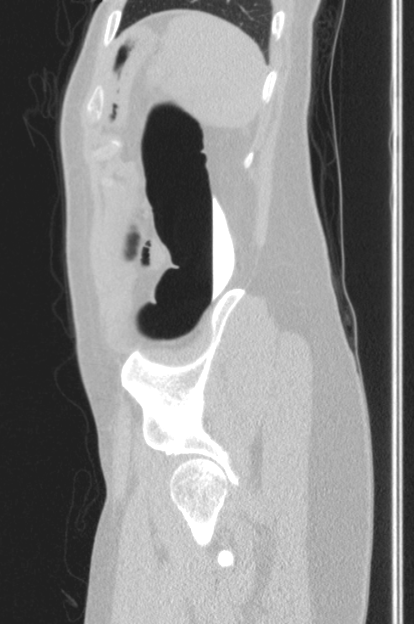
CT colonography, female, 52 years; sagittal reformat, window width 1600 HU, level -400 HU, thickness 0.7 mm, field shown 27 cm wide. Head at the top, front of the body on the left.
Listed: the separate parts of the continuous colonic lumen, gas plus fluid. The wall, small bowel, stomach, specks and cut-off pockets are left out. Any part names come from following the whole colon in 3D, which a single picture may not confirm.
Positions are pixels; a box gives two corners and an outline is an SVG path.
Patient supine (lying on the back): fluid settles along the back wall.
The plane lies 10 cm left of the midline. The open lumen of the colon shows in one place.
1. Descending colon near the sigmoid colon: outline M160 106L178 108L197 123L209 195L215 197L222 210L234 253L232 273L222 290L213 301L209 300L188 331L173 337L148 335L139 323L146 305L157 303L156 289L165 272L180 267L173 262L169 248L158 234L147 194L143 139L150 114Z; 4.4 cm wide; fluid fills about 10%, tagged bright, near 820 HU, up to 16 mm deep, fluid at x1=210 y1=196 x2=234 y2=301.